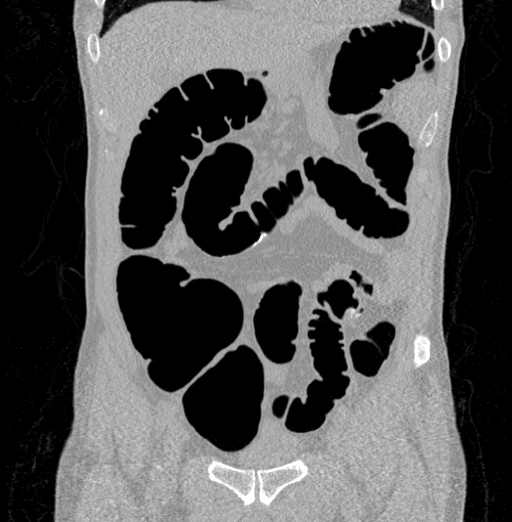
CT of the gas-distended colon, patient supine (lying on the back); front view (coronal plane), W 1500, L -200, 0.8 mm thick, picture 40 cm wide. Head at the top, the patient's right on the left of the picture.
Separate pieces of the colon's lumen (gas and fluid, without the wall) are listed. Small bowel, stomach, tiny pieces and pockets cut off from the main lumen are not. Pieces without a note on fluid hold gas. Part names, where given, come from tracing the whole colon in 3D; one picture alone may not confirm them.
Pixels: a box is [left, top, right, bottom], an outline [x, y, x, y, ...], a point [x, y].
Colon lumen: 14 pieces.
Ascending colon near the cecum, on the patient's right, at [117, 256, 242, 391]: 6.5 cm wide. Hepatic flexure running into the ascending colon, on the patient's right, at outline [211, 70, 236, 71, 244, 86, 258, 81, 265, 95, 260, 113, 251, 121, 245, 115, 240, 128, 225, 115, 228, 131, 210, 141, 196, 126, 190, 135, 201, 150, 192, 159, 179, 156, 188, 171, 171, 187, 171, 219, 153, 245, 132, 248, 123, 241, 122, 228, 137, 226, 120, 222, 119, 206, 140, 124, 151, 119, 150, 110, 158, 113, 154, 105, 172, 88, 187, 101, 181, 85, 189, 78, 202, 75, 213, 90]: 4.2 cm wide. Transverse colon, on the patient's right, at outline [224, 143, 243, 146, 252, 161, 239, 203, 231, 206, 228, 215, 217, 223, 221, 231, 239, 212, 246, 212, 258, 226, 252, 204, 259, 202, 267, 208, 264, 192, 271, 187, 279, 190, 280, 182, 286, 186, 290, 172, 298, 171, 302, 188, 296, 196, 292, 195, 292, 203, 284, 214, 274, 218, 271, 228, 259, 232, 256, 241, 238, 252, 219, 256, 195, 243, 182, 213, 190, 180, 199, 164]: 4.0 cm wide, gas-filled; some tagged residue lies along the wall. Cecum, on the patient's right, at [183, 346, 263, 450]: 5.6 cm wide. Sigmoid colon, near the midline, at [254, 281, 301, 362]: 3.3 cm wide. Sigmoid colon, near the midline, at [273, 396, 287, 417]: 0.9 cm wide. Sigmoid colon, on the patient's left, at outline [314, 310, 326, 312, 330, 320, 340, 325, 337, 330, 342, 338, 337, 342, 343, 345, 340, 348, 346, 364, 340, 374, 348, 378, 348, 384, 343, 395, 332, 399, 332, 406, 318, 427, 295, 431, 286, 426, 292, 402, 299, 398, 305, 404, 309, 385, 315, 380, 323, 380, 314, 365, 315, 358, 310, 347, 316, 340, 308, 336, 309, 331, 316, 329, 309, 322, 320, 317]: 2.3 cm wide. Transverse colon, on the patient's left, at outline [308, 158, 314, 166, 325, 158, 354, 173, 362, 183, 374, 189, 375, 196, 379, 195, 389, 209, 407, 214, 405, 229, 396, 235, 375, 237, 363, 232, 363, 224, 358, 229, 352, 227, 320, 196, 315, 182, 308, 179, 304, 167]: 3.1 cm wide. Sigmoid colon, on the patient's left, at outline [335, 280, 344, 280, 348, 282, 353, 291, 351, 297, 357, 302, 355, 307, 352, 305, 348, 306, 340, 317, 334, 313, 332, 307, 325, 299, 322, 301, 322, 304, 318, 300, 318, 295, 320, 293, 327, 292]: 2.0 cm wide. Splenic flexure running into the transverse colon, on the patient's left, at outline [395, 21, 423, 29, 413, 72, 401, 80, 393, 78, 389, 88, 380, 87, 380, 99, 368, 109, 345, 114, 333, 111, 328, 102, 332, 95, 329, 88, 342, 44, 351, 42, 354, 29, 364, 38, 367, 34, 363, 28, 373, 33, 373, 27, 395, 27]: 4.3 cm wide. Sigmoid colon near the descending colon, on the patient's left, at outline [381, 322, 388, 322, 392, 325, 394, 335, 388, 345, 387, 355, 380, 363, 376, 373, 367, 376, 356, 370, 350, 347, 357, 340, 371, 343, 379, 350, 380, 348, 367, 336, 367, 333]: 2.2 cm wide. Transverse colon, on the patient's left, at [358, 114, 379, 127]: 0.7 cm wide. Transverse colon, on the patient's left, at outline [384, 123, 395, 125, 406, 135, 408, 145, 413, 149, 412, 165, 403, 188, 404, 204, 389, 196, 387, 188, 380, 184, 382, 179, 375, 176, 374, 169, 367, 163, 368, 151, 362, 149, 359, 144, 360, 133]: 3.4 cm wide. Splenic flexure, on the patient's left, at [422, 34, 433, 58]: 0.7 cm wide.